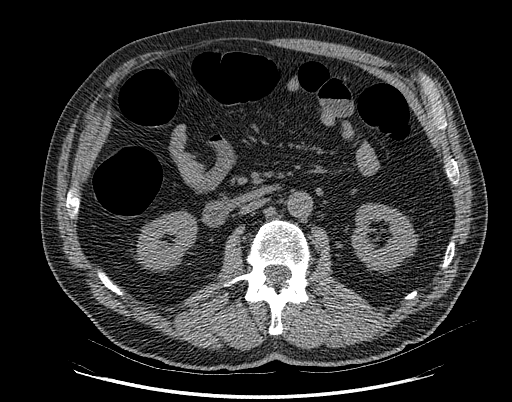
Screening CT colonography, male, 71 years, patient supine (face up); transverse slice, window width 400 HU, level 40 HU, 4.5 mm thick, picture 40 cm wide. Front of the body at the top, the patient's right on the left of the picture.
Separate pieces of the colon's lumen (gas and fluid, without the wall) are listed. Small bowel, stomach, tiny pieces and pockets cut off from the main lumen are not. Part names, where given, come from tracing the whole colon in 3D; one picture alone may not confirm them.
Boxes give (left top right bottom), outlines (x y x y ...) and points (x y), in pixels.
The slice lies about 7 cm above the iliac crests. 4 separate pieces of colon lumen.
Ascending colon, on the patient's right, at (94 148 161 214): 4.6 cm wide, no fluid. Transverse colon, on the patient's right, at (120 70 177 124): 3.8 cm wide, gas-filled, no fluid. Transverse colon, on the patient's right, at (194 53 275 102): 3.5 cm wide, gas-filled, no fluid. Descending colon, on the patient's left, at (359 85 407 131): 2.9 cm wide, no fluid.